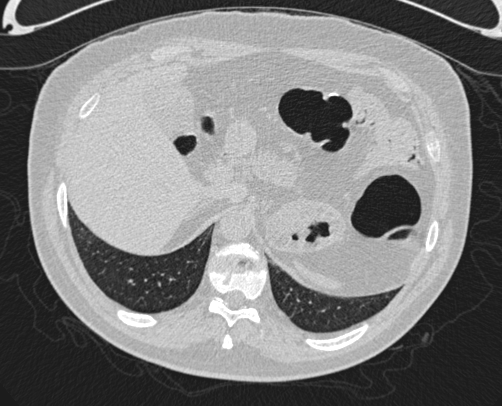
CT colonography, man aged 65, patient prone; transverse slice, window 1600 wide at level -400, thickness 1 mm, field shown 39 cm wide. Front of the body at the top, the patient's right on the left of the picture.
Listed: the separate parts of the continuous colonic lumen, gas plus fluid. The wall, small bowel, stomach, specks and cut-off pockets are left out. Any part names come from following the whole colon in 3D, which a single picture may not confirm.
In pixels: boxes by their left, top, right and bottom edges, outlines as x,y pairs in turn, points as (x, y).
Height: about 18 cm above the top of the iliac crests. Colon lumen: 5 pieces.
1. Right colic (hepatic) flexure, on the patient's right: (l=174, t=136, r=195, b=154); 1.2 cm wide; gas-filled, no fluid.
2. Right colic (hepatic) flexure, near the midline: (l=203, t=117, r=212, b=131); 0.6 cm wide; filled with gas.
3. Transverse colon, on the patient's left: (l=279, t=89, r=351, b=150); 3.2 cm wide; gas, with bright residue at its wall.
4. Descending colon, on the patient's left: (l=351, t=175, r=420, b=236); 4.0 cm wide; gas-filled, no fluid.
5. Descending colon, on the patient's left: (l=389, t=230, r=407, b=238); 0.5 cm wide; gas only.